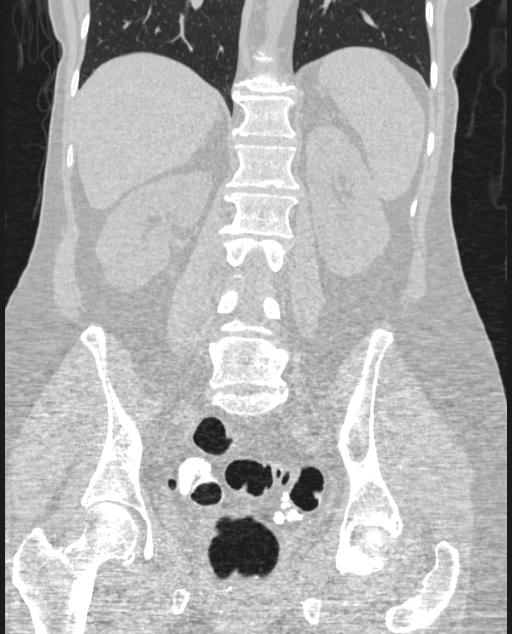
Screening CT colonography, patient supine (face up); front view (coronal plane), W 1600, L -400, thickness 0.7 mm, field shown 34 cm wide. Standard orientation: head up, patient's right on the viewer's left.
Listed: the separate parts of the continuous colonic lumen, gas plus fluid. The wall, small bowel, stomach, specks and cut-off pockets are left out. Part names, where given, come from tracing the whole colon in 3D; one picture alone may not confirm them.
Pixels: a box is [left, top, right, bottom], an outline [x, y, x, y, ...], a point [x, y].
The open lumen of the colon shows in 4 places.
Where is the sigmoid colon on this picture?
On the patient's right, [194, 418, 229, 454], 1.9 cm wide, no fluid; near the midline, [226, 461, 271, 495], 1.5 cm wide, gas-filled, no fluid; on the patient's left, [290, 468, 322, 509], 1.4 cm wide, gas, with bright residue at its wall.
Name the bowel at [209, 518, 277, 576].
Rectum, 3.3 cm wide, gas-filled, no fluid.